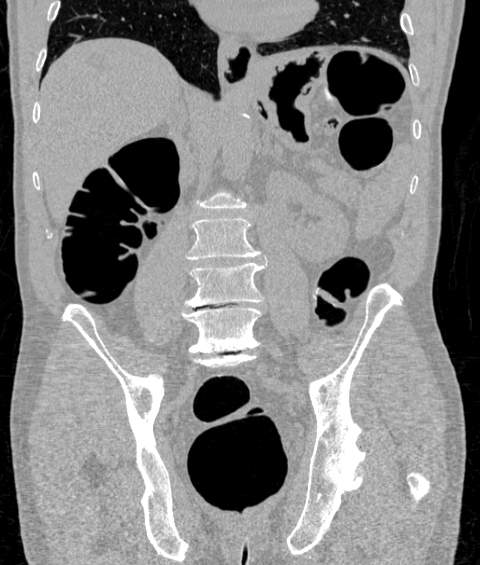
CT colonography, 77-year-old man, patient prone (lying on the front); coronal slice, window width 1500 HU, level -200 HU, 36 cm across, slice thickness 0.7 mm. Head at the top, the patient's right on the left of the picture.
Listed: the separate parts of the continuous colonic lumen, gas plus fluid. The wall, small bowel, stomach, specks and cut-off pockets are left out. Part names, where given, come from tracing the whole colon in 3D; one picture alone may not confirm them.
Positions are pixels; a box gives two corners and an outline is an SVG path.
The open lumen of the colon shows in 7 places.
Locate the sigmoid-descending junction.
On the patient's left, outline M318 297L333 307L342 309V311L344 312L343 318L338 322H335L334 324L328 325L327 319L323 317L320 318L315 311L318 305Z, 1.2 cm wide, gas only; descending colon near the sigmoid colon, on the patient's left, x1=319 y1=258 x2=368 y2=301, 2.2 cm wide, filled with gas.
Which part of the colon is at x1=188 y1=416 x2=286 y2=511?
Rectum, 6.3 cm wide, gas only.
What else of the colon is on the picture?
Hepatic flexure running into the ascending colon, on the patient's right, outline M148 138H164L174 144L178 156L177 200L168 210L158 211V206H149L130 193L145 212L141 214L130 207L137 220L120 219L118 223L138 229L141 241L137 247L120 242L118 245L127 250L117 259L122 261L134 254L135 273L112 300L88 301L84 298L97 292H76L64 271L63 239L71 236L70 230L74 228L66 224L68 217H86L70 210L71 204L78 191L90 192L83 184L97 169H106L118 186L130 193L109 159L128 144Z, 4.2 cm wide, gas only.
Rectosigmoid region, near the midline, x1=194 y1=376 x2=248 y2=421, 2.8 cm wide, gas-filled, no fluid.
Splenic flexure, on the patient's left, x1=327 y1=51 x2=404 y2=114, 3.5 cm wide, gas-filled; some tagged residue lies along the wall.
Descending colon, on the patient's left, x1=339 y1=118 x2=391 y2=169, 3.6 cm wide, gas only.